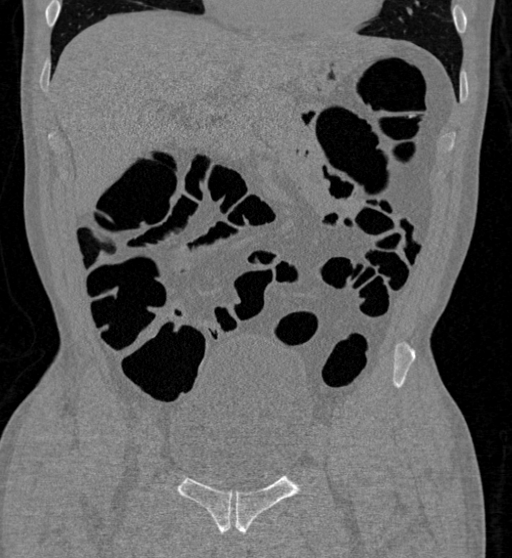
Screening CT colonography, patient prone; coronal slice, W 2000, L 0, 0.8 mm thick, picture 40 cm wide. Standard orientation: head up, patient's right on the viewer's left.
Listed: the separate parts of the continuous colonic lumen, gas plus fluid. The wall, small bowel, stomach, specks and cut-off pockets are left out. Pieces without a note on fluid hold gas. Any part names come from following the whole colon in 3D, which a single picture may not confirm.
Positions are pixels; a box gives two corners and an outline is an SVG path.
Colon lumen: 12 pieces.
Ascending colon near the cecum, on the patient's right, at outline M138 257L154 263L158 273L153 279L163 287L165 299L162 305L145 307L154 316L129 344L117 349L101 336L110 325L105 323L97 327L91 304L109 296L115 300L119 286L92 296L88 292L87 278L101 266L117 265Z: 3.1 cm wide. Transverse colon running into the right colic (hepatic) flexure, on the patient's right, at outline M156 153L171 157L175 164L172 169L175 187L168 198L164 216L153 223L143 219L136 227L130 228L102 226L95 214L113 224L115 222L108 213L97 208L100 198L139 161L157 162L154 158Z: 4.1 cm wide. Cecum, on the patient's right, at x1=122 y1=323 x2=204 y2=400: 4.7 cm wide. Sigmoid colon, on the patient's left, at x1=276 y1=312 x2=316 y2=344: 2.4 cm wide. Descending colon, on the patient's left, at outline M331 108L344 109L364 120L377 137L374 147L381 151L387 175L378 191L369 193L363 183L329 161L316 127L321 113Z: 3.9 cm wide. Sigmoid colon, on the patient's left, at outline M340 257L348 259L349 264L351 265L353 270L357 267V265H361V268L352 279V273L345 277V282L340 288L327 283L323 279L322 275V269L324 265L331 258Z: 1.9 cm wide. Sigmoid colon near the descending colon, on the patient's left, at x1=322 y1=334 x2=366 y2=386: 2.6 cm wide. Sigmoid colon, on the patient's left, at x1=353 y1=268 x2=374 y2=288: 0.7 cm wide. Left colic (splenic) flexure running into the transverse colon, on the patient's left, at x1=358 y1=58 x2=425 y2=111: 4.0 cm wide. Sigmoid colon, on the patient's left, at x1=360 y1=276 x2=388 y2=315: 1.8 cm wide. Transverse colon, on the patient's left, at x1=380 y1=117 x2=419 y2=139: 1.7 cm wide. Transverse colon, on the patient's left, at x1=394 y1=142 x2=413 y2=160: 1.3 cm wide.